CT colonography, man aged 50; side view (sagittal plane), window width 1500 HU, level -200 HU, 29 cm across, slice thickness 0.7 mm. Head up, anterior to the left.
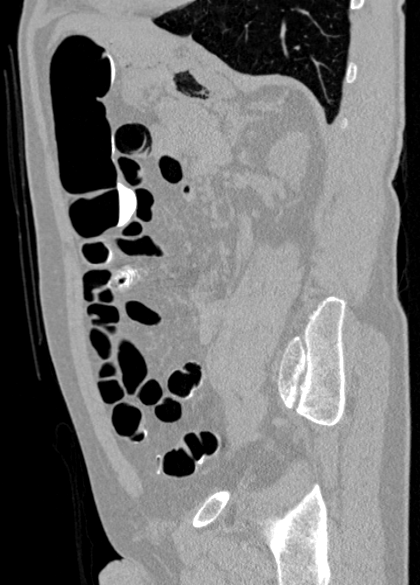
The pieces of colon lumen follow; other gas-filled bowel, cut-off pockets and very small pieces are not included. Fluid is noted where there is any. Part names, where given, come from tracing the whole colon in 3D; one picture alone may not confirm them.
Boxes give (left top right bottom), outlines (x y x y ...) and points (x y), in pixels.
Patient supine (lying on the back): fluid settles along the posterior wall.
The plane lies 4 cm left of the midline. Colon lumen: 4 pieces.
Transverse colon at outline (76 35 101 47 102 60 111 57 114 62 113 81 105 94 95 99 103 105 109 126 109 157 115 169 115 182 135 196 135 208 126 222 87 237 73 226 70 207 80 199 91 200 117 187 71 193 60 178 50 68 60 44): 3.9 cm wide, about 5% fluid, contrast-tagged, about 1090 HU, up to 14 mm deep, fluid at (108 58 115 80) and (116 183 135 226). Sigmoid colon at (112 403 140 436): 1.8 cm wide. Sigmoid colon at (164 450 194 475): 1.6 cm wide. Sigmoid colon at outline (201 432 209 432 212 434 216 440 216 446 211 453 204 452 200 455 198 459 196 459 194 458 193 453 185 440 185 437 187 434 193 433 201 444 203 442 200 433): 1.0 cm wide, gas-filled; some tagged residue lies along the wall.